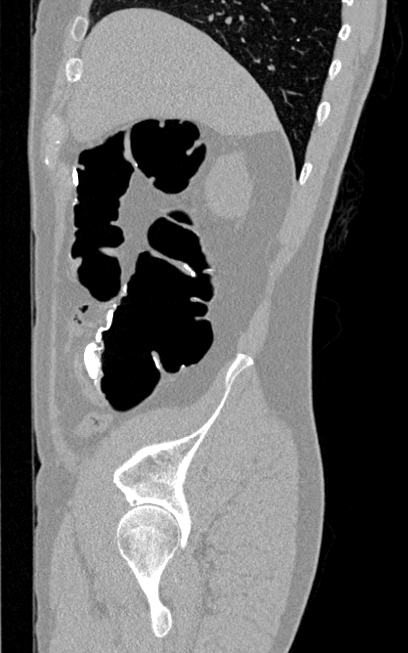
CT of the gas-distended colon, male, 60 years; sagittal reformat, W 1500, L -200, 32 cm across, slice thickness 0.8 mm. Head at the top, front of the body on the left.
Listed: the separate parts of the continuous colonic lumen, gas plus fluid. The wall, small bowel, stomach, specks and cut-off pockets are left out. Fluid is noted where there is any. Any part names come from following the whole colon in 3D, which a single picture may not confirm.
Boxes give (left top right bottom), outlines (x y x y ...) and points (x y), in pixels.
Position: prone (face down), as the fluid layers on the front side.
The plane lies 9 cm right of the midline. Colon lumen: 4 pieces.
Transverse colon at outline (119 132 123 132 122 157 133 170 117 199 117 217 109 221 121 230 123 241 114 247 97 248 116 258 120 269 117 294 104 301 94 297 81 283 78 269 83 258 72 256 79 228 75 225 74 207 80 202 72 174 74 168 85 169 79 163 82 151 103 144): 3.6 cm wide, under 5% fluid, tagged bright, near 2240 HU, up to 5 mm deep, fluid at (72 168 78 186). Stretch from the ascending colon to the cecum at outline (160 218 197 236 208 266 201 272 209 275 212 295 209 300 197 296 189 300 206 306 203 315 193 318 209 322 212 340 196 362 182 363 175 372 166 371 159 353 151 350 159 373 153 389 133 406 116 409 106 394 96 388 87 371 84 353 86 346 96 341 98 330 106 327 109 310 128 295 123 288 136 271 139 254 146 251 186 275 197 276 187 262 150 245 149 228): 5.5 cm wide, 5% of it is fluid, tagged (1140 HU), fluid at outline (114 304 119 305 113 312 110 327 102 332 104 350 101 354 101 367 103 376 100 381 101 389 97 389 94 384 94 379 87 371 84 362 84 353 86 346 96 341 95 336 98 330 106 327 108 312). Right colic (hepatic) flexure at (131 120 205 192): 3.9 cm wide. Ascending colon near the right colic (hepatic) flexure at (169 211 191 224): 0.7 cm wide.